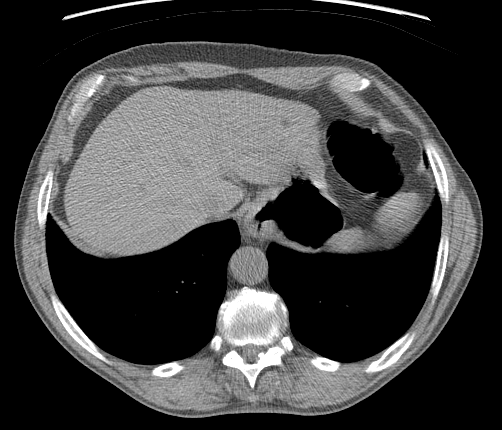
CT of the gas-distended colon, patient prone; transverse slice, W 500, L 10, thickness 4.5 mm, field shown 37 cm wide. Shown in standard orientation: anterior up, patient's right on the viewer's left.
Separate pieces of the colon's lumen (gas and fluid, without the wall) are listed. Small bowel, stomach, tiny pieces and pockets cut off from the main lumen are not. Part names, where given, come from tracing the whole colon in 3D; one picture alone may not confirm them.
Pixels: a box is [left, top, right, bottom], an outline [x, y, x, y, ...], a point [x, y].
The slice lies about 19 cm above the iliac crests. Colon lumen: one piece.
1. Splenic flexure, on the patient's left: [329, 126, 394, 191]; 3.7 cm wide; gas-filled, no fluid.